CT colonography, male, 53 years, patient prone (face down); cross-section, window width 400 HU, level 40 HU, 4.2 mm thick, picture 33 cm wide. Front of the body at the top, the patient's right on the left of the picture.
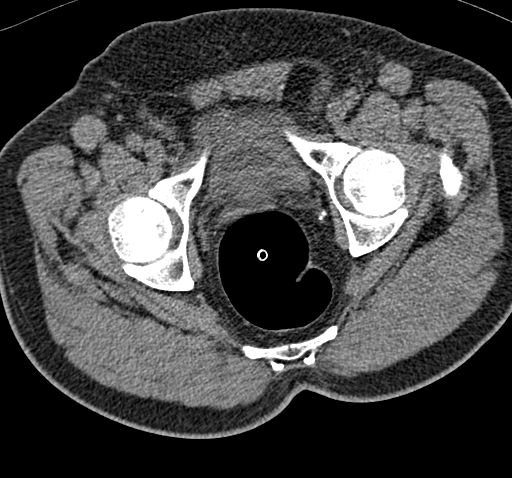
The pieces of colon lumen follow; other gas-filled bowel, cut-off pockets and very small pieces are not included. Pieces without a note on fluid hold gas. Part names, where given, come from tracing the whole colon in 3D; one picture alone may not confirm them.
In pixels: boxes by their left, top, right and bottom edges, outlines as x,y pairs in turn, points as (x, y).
The slice lies about 13 cm below the iliac crests. One piece of colon lumen.
Rectum near the sigmoid colon, near the midline, at (l=220, t=213, r=330, b=327): 4.9 cm wide.